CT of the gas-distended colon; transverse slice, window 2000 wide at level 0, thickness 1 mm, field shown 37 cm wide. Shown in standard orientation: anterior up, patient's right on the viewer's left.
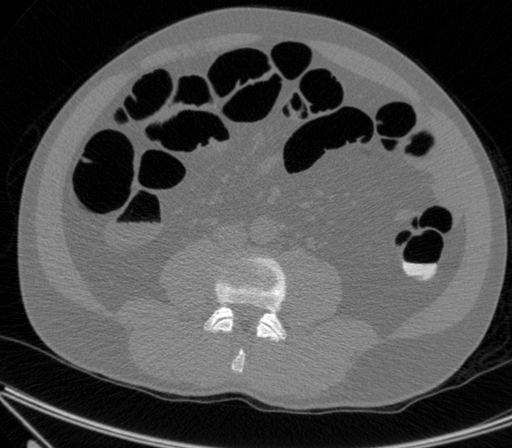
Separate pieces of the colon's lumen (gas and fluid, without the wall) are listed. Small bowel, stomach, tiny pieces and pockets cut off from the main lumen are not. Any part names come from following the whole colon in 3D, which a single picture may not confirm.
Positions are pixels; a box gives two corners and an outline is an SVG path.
Position: supine, as the fluid layers on the back side.
Level: about 2 cm above the top of the iliac crests. Colon lumen: 3 pieces.
1. Ascending colon, on the patient's right: x1=73 y1=130 x2=132 y2=213; 3.7 cm wide; no fluid.
2. Transverse colon, on the patient's right: outline M157 70H163L167 73L171 84L169 93L159 107L150 114L134 118L129 113L125 101L130 97L136 102L137 97L133 91L135 83L144 75L152 74Z; 2.3 cm wide; filled with gas.
3. Descending colon, on the patient's left: x1=403 y1=231 x2=442 y2=279; 2.4 cm wide; 35% of it is fluid, contrast-tagged, about 570 HU, up to 15 mm deep, fluid at x1=403 y1=259 x2=436 y2=279.